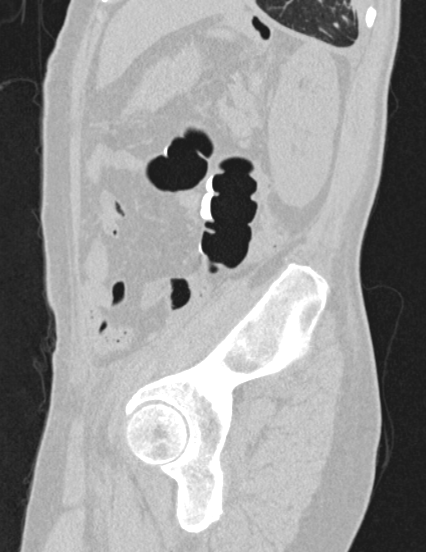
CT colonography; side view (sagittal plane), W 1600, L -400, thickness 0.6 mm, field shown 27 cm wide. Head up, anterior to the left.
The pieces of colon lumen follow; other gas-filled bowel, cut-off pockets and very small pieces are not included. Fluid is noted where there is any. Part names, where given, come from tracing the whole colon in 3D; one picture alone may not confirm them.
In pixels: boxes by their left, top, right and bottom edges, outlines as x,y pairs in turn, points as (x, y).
Position: prone, as the fluid layers on the anterior side.
The plane lies 6 cm left of the midline. Colon lumen: 2 pieces.
1. Colonic loop: (l=148, t=131, r=211, b=190); 2.4 cm wide.
2. Colonic loop: (l=199, t=159, r=256, b=267); 2.8 cm wide; 10% of it is fluid, tagged (1240 HU), up to 9 mm deep, fluid at (l=201, t=177, r=215, b=218).